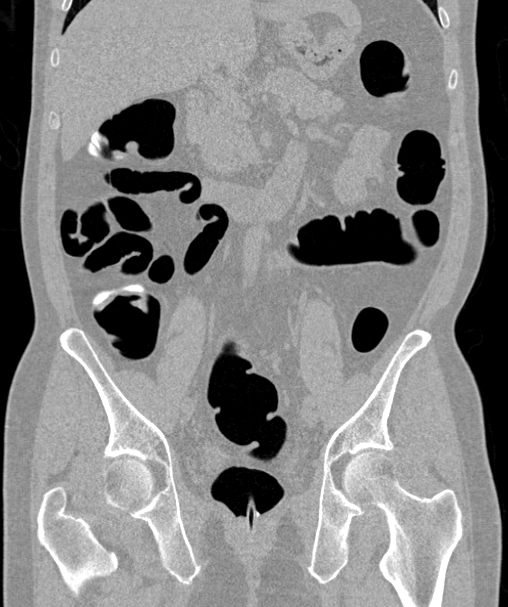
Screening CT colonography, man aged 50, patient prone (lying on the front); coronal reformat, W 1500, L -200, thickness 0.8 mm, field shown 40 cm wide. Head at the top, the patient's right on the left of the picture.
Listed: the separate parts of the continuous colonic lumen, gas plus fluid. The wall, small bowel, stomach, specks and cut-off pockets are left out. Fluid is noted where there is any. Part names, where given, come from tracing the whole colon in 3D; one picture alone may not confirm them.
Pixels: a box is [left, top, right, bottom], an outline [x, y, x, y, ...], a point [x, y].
Colon lumen: 9 pieces.
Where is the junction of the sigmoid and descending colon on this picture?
On the patient's left, [352, 308, 387, 351], 2.5 cm wide.
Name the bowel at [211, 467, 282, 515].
Rectum, 2.8 cm wide.
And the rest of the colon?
Hepatic flexure, on the patient's right, [88, 99, 174, 158], 3.4 cm wide, 5% of it is fluid, tagged (550 HU), fluid at [89, 137, 105, 154].
Cecum, on the patient's right, outline [131, 285, 138, 285, 143, 291, 130, 295, 138, 297, 129, 300, 130, 305, 146, 314, 149, 311, 150, 296, 159, 305, 154, 346, 147, 355, 138, 358, 122, 354, 113, 345, 120, 337, 108, 333, 94, 315, 118, 296, 109, 295, 97, 303, 95, 299, 98, 294], 3.0 cm wide, about 10% fluid, tagged bright, near 600 HU, fluid at [95, 285, 143, 300].
Rectum near the sigmoid colon, near the midline, outline [227, 348, 226, 354, 249, 362, 251, 366, 244, 371, 247, 375, 266, 379, 276, 391, 276, 408, 265, 415, 265, 420, 279, 417, 285, 432, 280, 447, 270, 458, 254, 455, 252, 451, 260, 445, 257, 440, 237, 443, 222, 433, 217, 424, 216, 415, 221, 407, 210, 403, 208, 391, 213, 367], 4.0 cm wide.
Sigmoid colon, on the patient's left, [291, 209, 414, 264], 3.7 cm wide.
Left colic (splenic) flexure, on the patient's left, [360, 41, 408, 96], 3.3 cm wide.
Descending colon, on the patient's left, [397, 130, 444, 204], 3.2 cm wide.
Descending colon, on the patient's left, [413, 210, 438, 245], 1.8 cm wide.